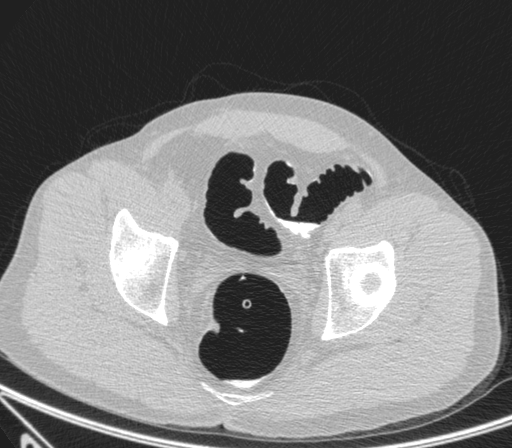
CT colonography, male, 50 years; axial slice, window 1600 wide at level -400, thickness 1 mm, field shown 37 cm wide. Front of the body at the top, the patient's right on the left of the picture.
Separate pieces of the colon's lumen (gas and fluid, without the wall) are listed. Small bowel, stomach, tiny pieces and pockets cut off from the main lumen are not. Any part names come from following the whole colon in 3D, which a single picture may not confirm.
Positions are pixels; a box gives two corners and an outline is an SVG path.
Patient supine: fluid settles along the back wall.
The slice lies about 13 cm below the top of the iliac crests. The open lumen of the colon shows in 3 places.
1. Rectum, near the midline: x1=199 y1=274 x2=290 y2=387; 5.0 cm wide; 5% of it is fluid, tagged bright, near 400 HU, up to 9 mm deep, fluid at x1=222 y1=375 x2=263 y2=387.
2. Sigmoid colon, on the patient's right: outline M230 153L245 155L252 161L251 177L238 179L250 192V201L235 208L232 216L237 219L249 212L258 218L257 222L265 230L274 231L279 250L273 254L254 253L228 244L220 240L206 222L204 212L209 180L219 161Z; 2.5 cm wide; gas-filled, no fluid.
3. Sigmoid colon, near the midline: outline M280 161L292 171L285 183L296 188L288 214L292 218L298 215L303 198L309 195L308 187L314 182L320 184V176L325 175L327 170L334 172L335 165L344 169L348 167L357 174L363 171L370 182L367 184L362 177V188L347 194L304 237L277 220L264 193L268 168Z; 2.1 cm wide; about 10% fluid, contrast-tagged, about 660 HU, fluid at x1=277 y1=216 x2=319 y2=237.